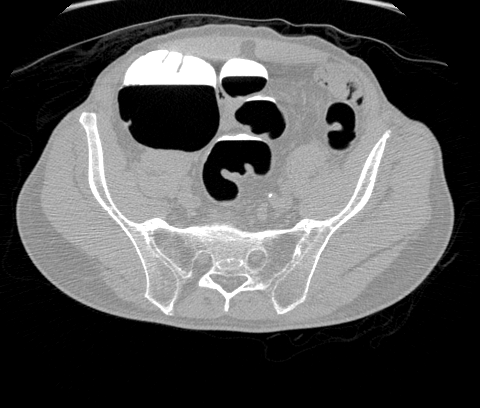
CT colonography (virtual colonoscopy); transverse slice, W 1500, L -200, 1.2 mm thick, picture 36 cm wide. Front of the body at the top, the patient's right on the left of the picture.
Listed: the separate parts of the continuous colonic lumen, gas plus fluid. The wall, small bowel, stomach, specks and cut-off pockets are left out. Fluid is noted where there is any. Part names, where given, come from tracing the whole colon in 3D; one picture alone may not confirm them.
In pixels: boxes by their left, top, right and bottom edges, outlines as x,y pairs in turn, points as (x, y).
Patient prone (lying on the front): fluid settles along the anterior wall.
The slice lies about 7 cm below the iliac crests. The open lumen of the colon shows in 5 places.
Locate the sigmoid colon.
Sigmoid colon near the rectum, near the midline, outline (241,134,256,137,267,145,270,152,268,169,264,173,258,173,251,163,244,162,244,171,241,174,222,167,219,170,220,175,232,182,237,191,232,198,216,199,205,185,204,164,220,138), 2.5 cm wide, 5% of it is fluid, tagged (1060 HU), up to 5 mm deep, fluid at (l=220, t=134, r=258, b=140); near the midline, (l=221, t=58, r=267, b=96), 2.6 cm wide, about 55% fluid, tagged bright, near 1060 HU, up to 17 mm deep, fluid at (l=221, t=58, r=267, b=80); on the patient's left, outline (252,97,269,97,273,99,273,103,284,123,284,127,278,136,273,138,269,131,256,133,252,131,250,124,240,122,236,118,235,113), 2.4 cm wide, under 5% fluid, tagged bright, near 800 HU, up to 4 mm deep, fluid at (l=263, t=97, r=273, b=102); on the patient's left, (l=326, t=103, r=354, b=148), 1.4 cm wide.
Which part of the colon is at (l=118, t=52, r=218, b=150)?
Cecum near the ascending colon, 6.6 cm wide, about 30% fluid, tagged (1090 HU), up to 27 mm deep, fluid at (l=123, t=52, r=214, b=87).
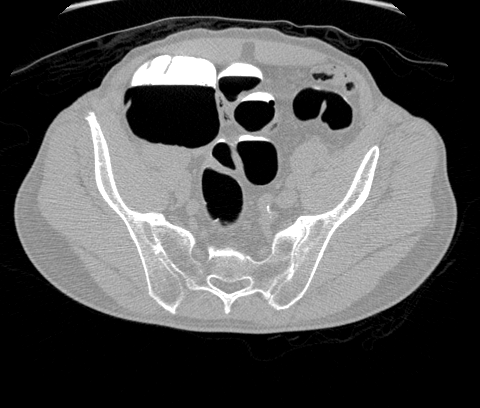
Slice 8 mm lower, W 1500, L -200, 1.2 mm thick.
7 separate pieces of colon lumen.
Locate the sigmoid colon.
Sigmoid colon near the rectum, near the midline, outline (219,143,224,143,227,145,234,168,224,165,213,155,213,149), 1.2 cm wide, gas-filled; some tagged residue lies along the wall; near the midline, outline (234,63,244,63,255,67,259,71,261,77,254,86,248,89,242,89,234,96,233,100,229,100,219,87,218,75), 2.0 cm wide, fluid fills about 50%, tagged bright, near 1030 HU, up to 13 mm deep, fluid at (l=218, t=63, r=261, b=80); near the midline, (l=235, t=93, r=273, b=130), 2.5 cm wide, fluid fills about 20%, contrast-tagged, about 1110 HU, up to 8 mm deep, fluid at (l=243, t=93, r=272, b=103); near the midline, (l=237, t=136, r=276, b=184), 2.5 cm wide, fluid fills about 10%, tagged bright, near 980 HU, up to 5 mm deep, fluid at (l=238, t=136, r=268, b=142); on the patient's left, outline (306,89,325,93,330,92,341,97,351,110,349,124,333,129,322,119,323,113,327,108,327,101,324,98,320,103,316,116,306,119,299,118,294,112,293,102,296,96), 2.0 cm wide.
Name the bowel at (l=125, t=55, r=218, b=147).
Cecum, 6.1 cm wide, 30% of it is fluid, tagged bright, near 1090 HU, up to 25 mm deep, fluid at (l=131, t=55, r=214, b=88).
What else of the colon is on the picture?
Rectosigmoid region, near the midline, (l=202, t=169, r=241, b=221), 2.6 cm wide.
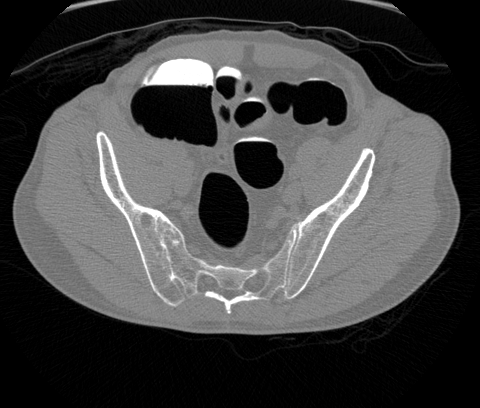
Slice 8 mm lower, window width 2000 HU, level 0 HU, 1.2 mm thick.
The open lumen of the colon shows in 6 places.
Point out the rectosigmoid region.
Near the midline, (l=199, t=173, r=248, b=246), 3.5 cm wide.
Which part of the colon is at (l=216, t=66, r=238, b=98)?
Sigmoid colon, 1.4 cm wide, about 40% fluid, tagged (1070 HU), up to 10 mm deep, fluid at (l=216, t=66, r=238, b=79).
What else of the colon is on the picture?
Cecum, on the patient's right, (l=131, t=59, r=216, b=145), 5.4 cm wide, 30% of it is fluid, contrast-tagged, about 1140 HU, up to 22 mm deep, fluid at (l=141, t=59, r=212, b=87).
Sigmoid colon, near the midline, (l=234, t=137, r=282, b=188), 3.1 cm wide, about 5% fluid, contrast-tagged, about 860 HU, up to 4 mm deep, fluid at (l=237, t=137, r=270, b=142).
Sigmoid colon, near the midline, outline (252,97,258,98,260,100,260,103,264,107,265,111,253,120,243,125,240,125,235,119,236,110,241,104,245,102,245,99), 1.5 cm wide, about 10% fluid, tagged bright, near 900 HU, up to 4 mm deep, fluid at (l=246, t=97, r=260, b=102).
Sigmoid colon, on the patient's left, (l=268, t=81, r=345, b=124), 2.9 cm wide, gas, with bright residue at its wall.